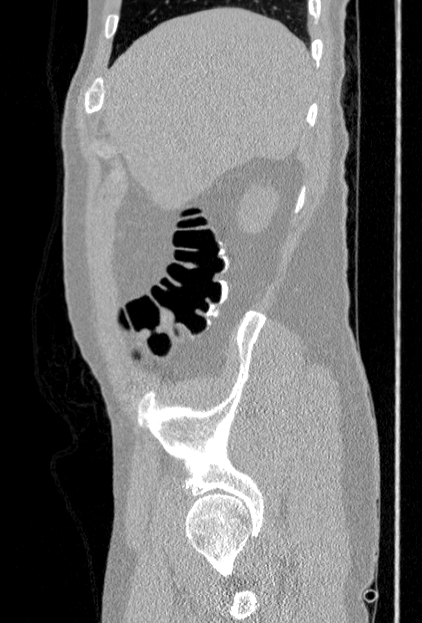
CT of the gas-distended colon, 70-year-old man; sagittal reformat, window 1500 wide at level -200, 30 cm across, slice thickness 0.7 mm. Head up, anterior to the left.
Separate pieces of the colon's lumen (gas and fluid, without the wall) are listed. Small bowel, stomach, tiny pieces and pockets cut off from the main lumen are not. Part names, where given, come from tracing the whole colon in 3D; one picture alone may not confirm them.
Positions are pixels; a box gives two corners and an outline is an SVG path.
Patient supine: fluid settles along the posterior wall.
The plane lies 10 cm right of the midline. 4 separate pieces of colon lumen.
Cecum near the ascending colon at x1=126 y1=296 x2=158 y2=331: 2.0 cm wide, gas-filled, no fluid. Cecum-ascending junction at x1=148 y1=333 x2=170 y2=355: 1.4 cm wide, no fluid. Ascending colon near the cecum at outline M191 230H209L216 246L222 249L216 257L221 260L224 257L227 262L222 261L221 269L213 274L225 282L226 296L222 302H214L208 296L203 299L214 305L211 313L199 307L193 310L198 316L209 317V323L196 333L177 322L173 311L161 305L151 292L154 286L164 291L168 289L161 283L164 278L175 287L183 285L168 273L167 268L172 263L188 270L199 266L175 258L176 250H199L174 245L176 231Z: 2.2 cm wide, about 5% fluid, tagged (870 HU), fluid at x1=212 y1=276 x2=227 y2=302, x1=206 y1=304 x2=214 y2=313 and x1=203 y1=316 x2=209 y2=324. Ascending colon at x1=178 y1=218 x2=205 y2=227: 0.5 cm wide, no fluid.